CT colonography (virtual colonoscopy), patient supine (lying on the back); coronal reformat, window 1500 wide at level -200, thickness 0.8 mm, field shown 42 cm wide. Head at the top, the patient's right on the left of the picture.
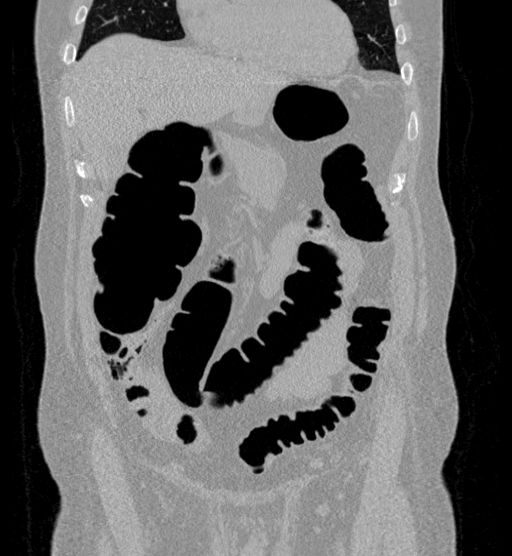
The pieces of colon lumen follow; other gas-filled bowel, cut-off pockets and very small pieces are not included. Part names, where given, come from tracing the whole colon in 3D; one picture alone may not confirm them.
Pixels: a box is [left, top, right, bottom], an outline [x, y, x, y, ...], a point [x, y].
The open lumen of the colon shows in 12 places.
Stretch from the hepatic flexure to the cecum-ascending junction, on the patient's right, at outline [179, 122, 206, 131, 211, 142, 202, 146, 198, 178, 177, 182, 193, 191, 191, 213, 180, 213, 178, 217, 197, 225, 200, 242, 186, 264, 174, 265, 180, 271, 175, 291, 164, 299, 153, 298, 144, 325, 131, 332, 113, 332, 100, 323, 95, 312, 95, 296, 102, 294, 105, 286, 95, 270, 93, 246, 103, 236, 106, 218, 116, 217, 107, 212, 107, 202, 113, 195, 119, 195, 118, 180, 126, 174, 143, 177, 128, 162, 132, 147, 148, 133, 163, 131]: 6.5 cm wide, gas-filled, no fluid. Transverse colon, on the patient's right, at outline [204, 281, 227, 290, 230, 303, 197, 382, 200, 403, 190, 406, 172, 389, 165, 373, 163, 349, 168, 332, 175, 329, 174, 317, 178, 313, 191, 313, 182, 308, 184, 298, 197, 283]: 3.8 cm wide, no fluid. Transverse colon, on the patient's left, at outline [306, 242, 322, 246, 335, 258, 340, 272, 336, 281, 341, 288, 332, 293, 340, 303, 331, 307, 326, 317, 318, 319, 318, 326, 305, 334, 291, 354, 273, 365, 270, 375, 253, 391, 245, 393, 240, 401, 235, 398, 230, 404, 219, 404, 215, 391, 204, 390, 211, 368, 233, 348, 249, 363, 241, 346, 249, 338, 265, 345, 258, 335, 260, 326, 270, 324, 273, 312, 287, 315, 281, 307, 283, 301, 294, 303, 285, 294, 286, 278, 298, 270, 311, 270, 298, 259, 299, 248]: 3.4 cm wide, filled with gas. Transverse colon running into the hepatic flexure, on the patient's right, at [211, 157, 220, 173]: 0.7 cm wide, filled with gas. Transverse colon, near the midline, at outline [226, 261, 230, 261, 232, 263, 232, 280, 229, 282, 211, 276, 212, 272, 218, 272, 221, 270, 222, 267, 220, 265, 223, 266]: 1.0 cm wide, gas-filled, no fluid. Sigmoid colon, near the midline, at outline [324, 404, 338, 420, 332, 421, 332, 429, 322, 424, 322, 436, 315, 429, 315, 438, 308, 439, 301, 429, 299, 435, 303, 441, 295, 443, 291, 440, 289, 446, 278, 438, 276, 443, 281, 451, 276, 454, 267, 452, 262, 463, 258, 465, 252, 465, 240, 456, 240, 446, 255, 428, 266, 427, 270, 419, 277, 421, 281, 416, 293, 421, 298, 412, 321, 410]: 2.2 cm wide, no fluid. Left colic (splenic) flexure, on the patient's left, at [273, 85, 347, 139]: 4.4 cm wide, gas only. Transverse colon, on the patient's left, at [308, 211, 320, 226]: 0.6 cm wide, gas-filled, no fluid. Descending colon, on the patient's left, at outline [345, 144, 355, 146, 363, 154, 360, 164, 366, 173, 360, 179, 369, 183, 387, 223, 381, 240, 364, 240, 347, 233, 326, 201, 323, 162]: 3.5 cm wide, filled with gas. Sigmoid colon, on the patient's left, at [329, 397, 354, 416]: 1.4 cm wide, filled with gas. Sigmoid colon near the descending colon, on the patient's left, at [347, 307, 389, 372]: 2.2 cm wide, gas only. Sigmoid colon, on the patient's left, at [351, 375, 370, 390]: 1.2 cm wide, no fluid.